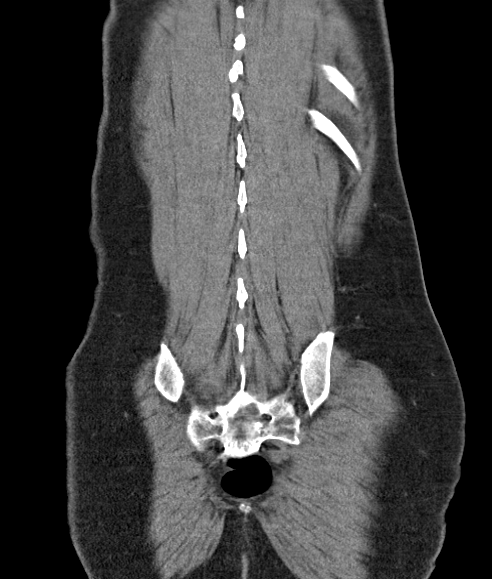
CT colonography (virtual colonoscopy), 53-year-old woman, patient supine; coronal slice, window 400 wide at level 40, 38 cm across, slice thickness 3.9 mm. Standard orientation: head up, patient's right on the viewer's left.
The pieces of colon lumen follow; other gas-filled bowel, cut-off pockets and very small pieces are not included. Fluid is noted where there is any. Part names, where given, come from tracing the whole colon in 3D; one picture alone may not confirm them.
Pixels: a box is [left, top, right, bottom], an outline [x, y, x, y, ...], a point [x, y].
One piece of colon lumen.
1. Rectum, near the midline: [224, 459, 268, 495]; 2.4 cm wide.